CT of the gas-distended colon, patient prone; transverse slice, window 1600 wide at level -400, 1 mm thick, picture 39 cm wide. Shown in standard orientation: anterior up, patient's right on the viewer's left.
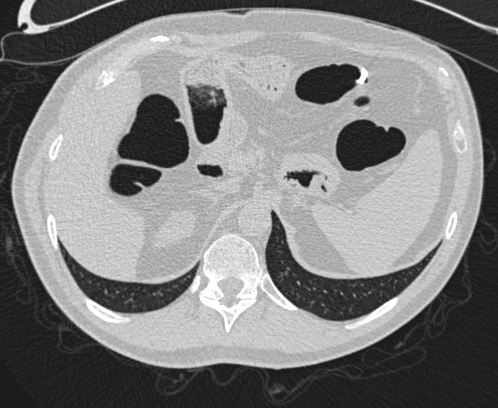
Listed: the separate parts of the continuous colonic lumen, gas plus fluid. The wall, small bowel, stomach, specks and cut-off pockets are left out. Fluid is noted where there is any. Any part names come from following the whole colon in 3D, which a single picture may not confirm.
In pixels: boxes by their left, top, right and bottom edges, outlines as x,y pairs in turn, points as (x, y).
Height: about 17 cm above the top of the iliac crests. Colon lumen: 4 pieces.
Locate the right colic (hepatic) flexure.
On the patient's right, (l=110, t=165, r=160, b=195), 1.7 cm wide; transverse colon running into the right colic (hepatic) flexure, on the patient's right, (l=118, t=95, r=188, b=167), 3.9 cm wide.
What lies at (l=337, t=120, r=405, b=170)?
Descending colon running into the left colic (splenic) flexure, 3.6 cm wide.
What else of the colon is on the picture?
Transverse colon near the left colic (splenic) flexure, on the patient's left, (l=296, t=64, r=367, b=103), 2.8 cm wide, about 5% fluid, contrast-tagged, about 1560 HU, up to 11 mm deep, fluid at (l=356, t=69, r=367, b=82).